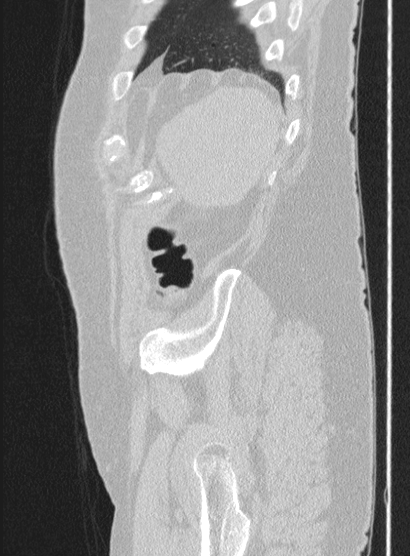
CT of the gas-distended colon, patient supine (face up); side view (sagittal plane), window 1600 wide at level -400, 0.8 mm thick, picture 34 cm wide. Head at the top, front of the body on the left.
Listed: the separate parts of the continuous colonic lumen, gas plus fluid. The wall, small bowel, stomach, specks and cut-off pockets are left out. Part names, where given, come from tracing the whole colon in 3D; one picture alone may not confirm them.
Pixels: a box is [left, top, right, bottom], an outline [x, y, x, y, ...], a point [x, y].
The plane lies 12 cm left of the midline. Colon lumen: one piece.
| Part | Place | Width | Content |
| --- | --- | --- | --- |
| descending colon near the sigmoid colon | outline [156, 228, 170, 234, 172, 247, 176, 248, 182, 245, 184, 252, 180, 257, 190, 261, 190, 281, 183, 287, 176, 284, 166, 286, 160, 284, 165, 273, 156, 271, 157, 268, 152, 261, 153, 258, 165, 254, 168, 249, 166, 247, 156, 250, 150, 248, 148, 244, 149, 235] | 2.1 cm | filled with gas |